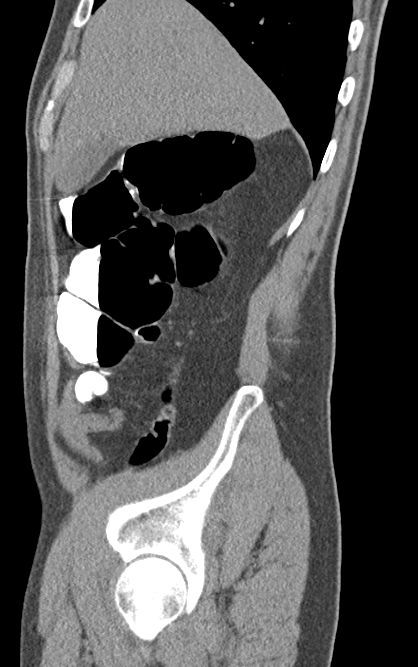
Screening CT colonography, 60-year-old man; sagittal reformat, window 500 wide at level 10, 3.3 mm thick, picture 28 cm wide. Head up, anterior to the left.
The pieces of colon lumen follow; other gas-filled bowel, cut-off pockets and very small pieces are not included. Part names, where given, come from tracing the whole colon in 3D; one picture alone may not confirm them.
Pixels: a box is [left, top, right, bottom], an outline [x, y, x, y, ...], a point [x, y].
Patient prone (face down): fluid settles along the anterior wall.
The plane lies 8 cm right of the midline. 4 separate pieces of colon lumen.
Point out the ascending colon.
Stretch from the ascending colon to the cecum, outline [141, 219, 155, 230, 165, 225, 173, 231, 171, 244, 167, 242, 165, 247, 172, 280, 155, 269, 146, 276, 150, 288, 169, 288, 169, 302, 157, 319, 134, 327, 99, 306, 100, 315, 128, 334, 130, 344, 111, 363, 80, 361, 63, 342, 59, 315, 64, 311, 60, 296, 70, 292, 66, 283, 72, 261, 82, 251, 111, 241, 126, 250, 129, 245, 120, 237, 140, 230], 4.2 cm wide, about 35% fluid, tagged bright, near 950 HU, up to 29 mm deep, fluid at [59, 247, 102, 362]; [176, 230, 217, 283], 2.7 cm wide, filled with gas.
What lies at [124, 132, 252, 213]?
Transverse colon running into the right colic (hepatic) flexure, 4.1 cm wide, gas-filled, no fluid.
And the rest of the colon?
Transverse colon, outline [113, 171, 119, 176, 136, 208, 130, 211, 131, 221, 128, 225, 87, 246, 69, 232, 60, 202, 66, 198, 86, 196], 3.1 cm wide, 10% of it is fluid, contrast-tagged, about 1040 HU, up to 11 mm deep, fluid at [60, 197, 76, 235].